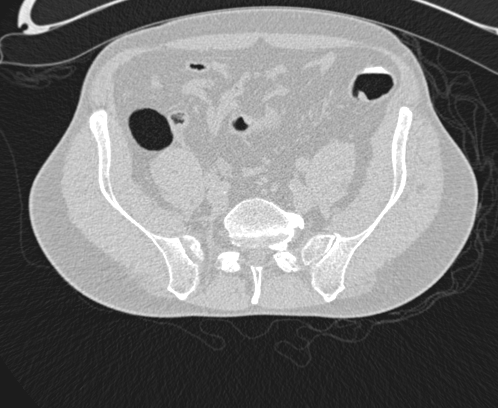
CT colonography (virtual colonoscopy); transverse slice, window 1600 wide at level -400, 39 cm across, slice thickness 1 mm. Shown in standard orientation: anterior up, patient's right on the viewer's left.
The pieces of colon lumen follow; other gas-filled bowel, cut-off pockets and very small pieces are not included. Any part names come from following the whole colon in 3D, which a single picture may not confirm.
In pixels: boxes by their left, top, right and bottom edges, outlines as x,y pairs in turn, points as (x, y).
Position: prone (lying on the front), as the fluid layers on the anterior side.
Level: about 5 cm below the top of the iliac crests. 3 separate pieces of colon lumen.
| Part | Side | Place | Width | Content |
| --- | --- | --- | --- | --- |
| cecum | on the patient's right | (l=129, t=109, r=171, b=149) | 2.8 cm | filled with gas |
| sigmoid colon | near the midline | (l=234, t=118, r=246, b=129) | 0.7 cm | filled with gas |
| sigmoid colon | on the patient's left | (l=353, t=67, r=392, b=98) | 2.3 cm | 20% of it is fluid, tagged (480 HU), up to 7 mm deep, fluid at (l=361, t=67, r=389, b=75) |